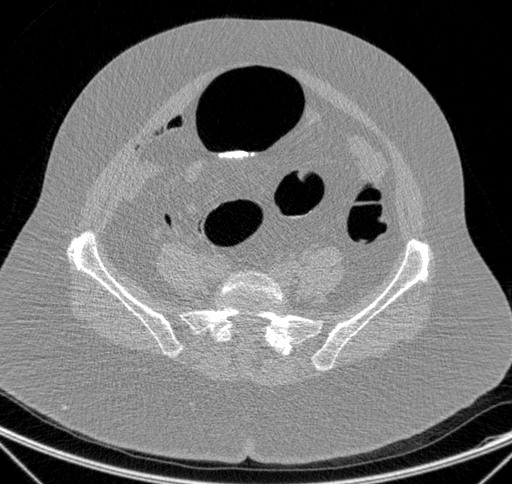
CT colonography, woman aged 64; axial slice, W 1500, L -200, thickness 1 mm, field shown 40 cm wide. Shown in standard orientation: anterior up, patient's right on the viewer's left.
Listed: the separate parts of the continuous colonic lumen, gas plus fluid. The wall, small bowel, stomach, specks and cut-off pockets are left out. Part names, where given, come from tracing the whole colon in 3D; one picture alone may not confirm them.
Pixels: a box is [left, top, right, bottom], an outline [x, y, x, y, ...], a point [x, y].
The fluid lies against the back wall of the bowel, so the patient is supine (face up).
Height: about 2 cm below the top of the iliac crests. 5 separate pieces of colon lumen.
| Part | Side | Place | Width | Content |
| --- | --- | --- | --- | --- |
| loop of colon | across the midline | [196, 66, 304, 157] | 6.6 cm | under 5% fluid, tagged bright, near 1020 HU, up to 7 mm deep, fluid at [217, 149, 258, 157] |
| loop of colon | near the midline | [205, 200, 261, 245] | 3.0 cm | gas-filled, no fluid |
| loop of colon | on the patient's left | [275, 172, 323, 214] | 2.6 cm | gas-filled, no fluid |
| loop of colon | on the patient's left | [348, 205, 385, 240] | 2.2 cm | no fluid |
| loop of colon | on the patient's left | [357, 188, 379, 200] | 0.9 cm | filled with gas |